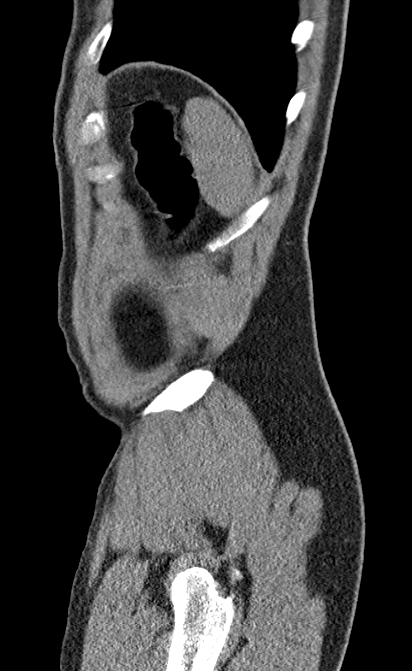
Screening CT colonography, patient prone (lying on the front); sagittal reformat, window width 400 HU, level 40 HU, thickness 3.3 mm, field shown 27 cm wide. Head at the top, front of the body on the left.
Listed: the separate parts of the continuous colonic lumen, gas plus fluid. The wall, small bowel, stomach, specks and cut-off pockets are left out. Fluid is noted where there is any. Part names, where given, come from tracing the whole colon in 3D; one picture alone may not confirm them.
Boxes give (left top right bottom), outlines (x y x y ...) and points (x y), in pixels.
The plane lies 12 cm left of the midline. One piece of colon lumen.
1. Descending colon near the left colic (splenic) flexure: outline (152 107 169 120 170 136 177 146 176 157 186 161 190 170 188 176 194 184 195 193 189 211 181 215 166 210 137 174 141 153 133 134 139 111); 2.8 cm wide.